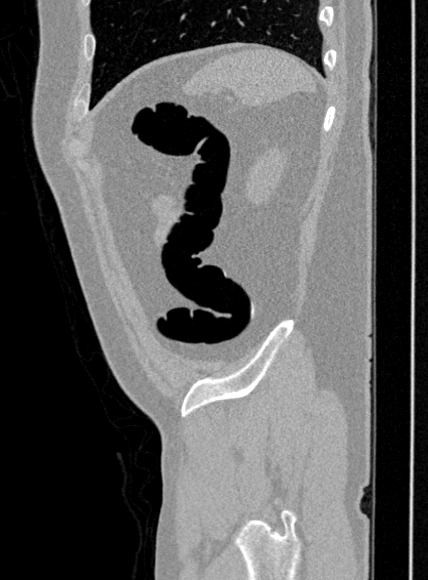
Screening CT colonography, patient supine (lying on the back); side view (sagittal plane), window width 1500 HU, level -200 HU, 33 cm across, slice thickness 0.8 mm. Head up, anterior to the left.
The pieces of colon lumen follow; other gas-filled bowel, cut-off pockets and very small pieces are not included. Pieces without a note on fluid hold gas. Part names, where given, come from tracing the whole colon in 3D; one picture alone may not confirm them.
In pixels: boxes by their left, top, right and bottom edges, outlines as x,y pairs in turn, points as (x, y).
The plane lies 12 cm left of the midline. The open lumen of the colon shows in one place.
1. Stretch from the sigmoid-descending junction to the left colic (splenic) flexure: outline (162,102,181,106,188,119,203,118,229,149,212,239,190,255,199,258,197,268,218,267,249,301,244,328,216,342,172,338,157,324,178,307,188,309,192,319,197,309,217,319,232,317,187,297,166,275,162,251,180,217,195,214,186,210,185,197,196,183,196,165,206,162,198,152,209,136,189,154,148,145,132,126,141,110,155,113); 3.5 cm wide; gas-filled; some tagged residue lies along the wall.